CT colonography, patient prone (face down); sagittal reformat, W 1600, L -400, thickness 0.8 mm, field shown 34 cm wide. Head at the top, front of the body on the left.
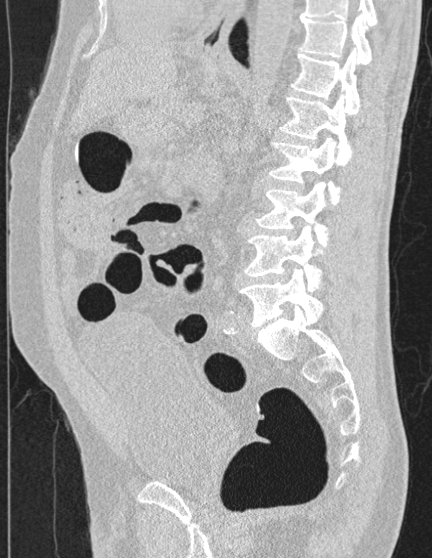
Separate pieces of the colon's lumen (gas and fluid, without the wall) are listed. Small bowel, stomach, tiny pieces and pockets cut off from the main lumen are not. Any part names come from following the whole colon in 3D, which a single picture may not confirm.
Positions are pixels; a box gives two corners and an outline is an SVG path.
The plane lies 2 cm left of the midline. The open lumen of the colon shows in 6 places.
1. Transverse colon: x1=75 y1=132 x2=131 y2=191; 3.6 cm wide; almost all gas.
2. Sigmoid colon: x1=78 y1=284 x2=114 y2=320; 2.7 cm wide; filled with gas.
3. Sigmoid colon: x1=106 y1=253 x2=141 y2=293; 2.5 cm wide; gas-filled, no fluid.
4. Sigmoid colon: x1=175 y1=314 x2=206 y2=342; 1.8 cm wide; gas only.
5. Sigmoid colon: x1=205 y1=353 x2=244 y2=391; 2.6 cm wide; gas-filled, no fluid.
6. Rectum near the sigmoid colon: x1=221 y1=388 x2=327 y2=510; 5.3 cm wide; no fluid.